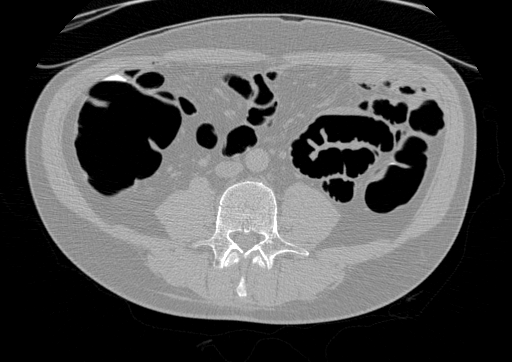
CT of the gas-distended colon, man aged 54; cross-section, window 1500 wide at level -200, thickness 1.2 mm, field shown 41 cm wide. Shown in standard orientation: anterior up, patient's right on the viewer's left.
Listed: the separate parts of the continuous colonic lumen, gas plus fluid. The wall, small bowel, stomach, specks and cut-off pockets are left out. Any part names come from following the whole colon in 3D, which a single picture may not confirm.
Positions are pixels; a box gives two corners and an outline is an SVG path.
Patient prone (face down): fluid settles along the front wall.
The slice lies about 2 cm above the iliac crests. The open lumen of the colon shows in 2 places.
Stretch from the ascending colon to the cecum, on the patient's right, at outline M112 75L123 77L139 93L175 107L180 123L163 148L147 138L149 147L161 157L150 175L136 176L132 184L105 194L90 183L92 179L79 160L75 141L80 135L79 117L84 104L109 106L108 100L95 97L90 91L100 79Z: 5.7 cm wide, a little fluid, tagged bright, near 700 HU, up to 6 mm deep, fluid at x1=100 y1=75 x2=125 y2=82. Descending colon, on the patient's left, at outline M411 137L422 140L426 146L421 152L426 158L425 167L415 191L406 202L388 211L373 210L365 199L368 185L382 180L390 166L403 169L412 166L398 161L395 156Z: 2.6 cm wide, filled with gas.